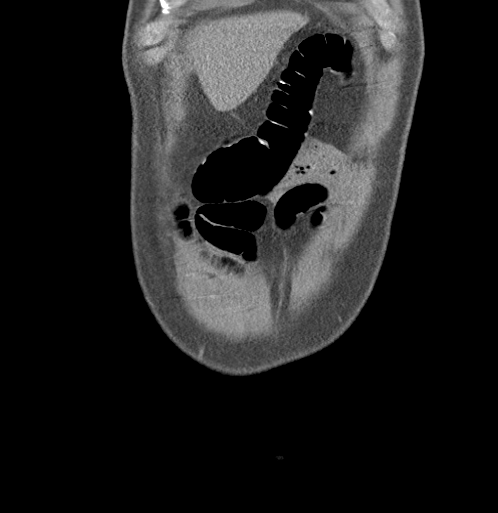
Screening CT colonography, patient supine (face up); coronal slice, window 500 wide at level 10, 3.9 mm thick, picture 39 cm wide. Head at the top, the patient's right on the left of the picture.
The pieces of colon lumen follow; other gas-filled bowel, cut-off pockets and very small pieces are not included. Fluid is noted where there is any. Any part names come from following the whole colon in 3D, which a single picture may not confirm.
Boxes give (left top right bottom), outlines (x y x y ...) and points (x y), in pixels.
The open lumen of the colon shows in one place.
Transverse colon, across the midline, at outline (328 35 339 38 342 46 348 47 346 65 338 69 329 64 320 69 298 145 284 171 268 187 248 197 228 200 221 194 220 201 201 200 194 189 196 175 220 149 254 137 272 152 271 141 259 135 267 122 294 131 269 117 273 104 293 111 273 97 278 91 295 97 280 86 293 87 283 79 284 73 289 70 304 80 308 77 290 67 292 56 297 52 305 59 301 44 321 36 327 46): 4.1 cm wide, gas-filled; some tagged residue lies along the wall.